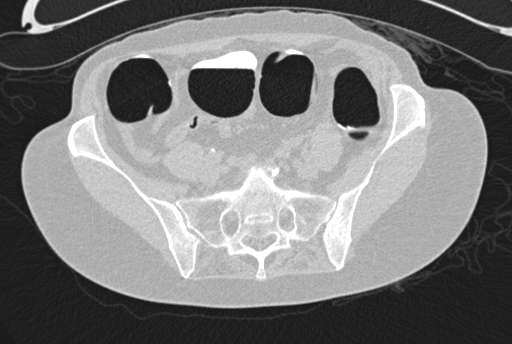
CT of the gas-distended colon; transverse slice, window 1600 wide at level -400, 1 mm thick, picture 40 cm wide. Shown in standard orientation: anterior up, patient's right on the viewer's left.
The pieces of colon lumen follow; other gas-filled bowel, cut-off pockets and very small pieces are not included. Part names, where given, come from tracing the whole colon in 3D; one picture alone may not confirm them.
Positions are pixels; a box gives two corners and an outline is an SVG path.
The fluid lies against the anterior wall of the bowel, so the patient is prone (lying on the front).
Level: about 5 cm below the top of the iliac crests. Colon lumen: 4 pieces.
1. Transverse colon, on the patient's right: x1=107 y1=59 x2=171 y2=121; 3.9 cm wide; gas, with bright residue at its wall.
2. Cecum, on the patient's right: x1=188 y1=51 x2=254 y2=116; 4.5 cm wide; about 25% fluid, tagged (890 HU), up to 16 mm deep, fluid at x1=194 y1=51 x2=254 y2=71.
3. Transverse colon, near the midline: x1=260 y1=50 x2=312 y2=115; 3.9 cm wide; a little fluid, tagged bright, near 890 HU, up to 5 mm deep, fluid at x1=287 y1=50 x2=301 y2=55.
4. Sigmoid-descending junction, on the patient's left: x1=333 y1=68 x2=378 y2=126; 3.4 cm wide; gas, with bright residue at its wall.